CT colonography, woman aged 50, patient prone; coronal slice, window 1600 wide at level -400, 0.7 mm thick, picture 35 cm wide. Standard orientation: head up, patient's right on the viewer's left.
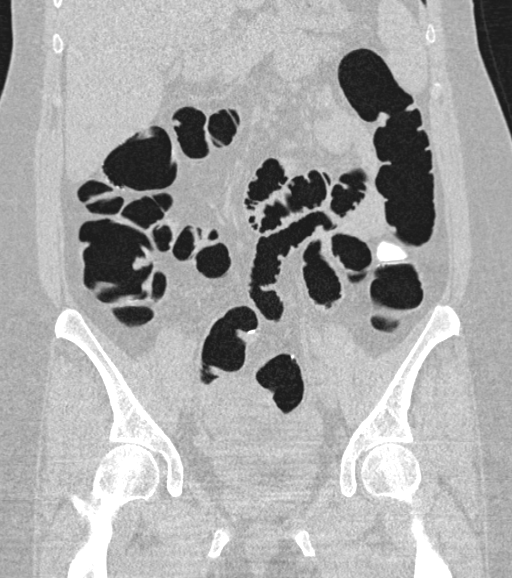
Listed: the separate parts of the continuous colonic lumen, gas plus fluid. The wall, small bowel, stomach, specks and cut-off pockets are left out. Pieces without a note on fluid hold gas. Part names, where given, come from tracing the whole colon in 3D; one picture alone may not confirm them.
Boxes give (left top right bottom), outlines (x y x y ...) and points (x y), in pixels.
9 separate pieces of colon lumen.
1. Ascending colon, on the patient's right: (79 219 151 301); 3.2 cm wide.
2. Right colic (hepatic) flexure, on the patient's right: (103 127 175 190); 3.4 cm wide.
3. Ascending colon near the cecum, on the patient's right: (114 307 152 323); 1.1 cm wide.
4. Ascending colon near the cecum, on the patient's right: (153 273 165 297); 0.8 cm wide.
5. Sigmoid colon, near the midline: outline (239 307 249 308 256 319 254 328 234 329 235 336 244 345 242 364 238 369 233 370 208 364 204 371 216 376 206 382 202 378 203 365 206 364 202 358 206 338 218 320 232 309); 2.5 cm wide.
6. Sigmoid colon, near the midline: outline (279 355 288 355 290 360 294 361 298 366 302 381 301 398 289 411 283 411 277 405 274 399 275 392 270 387 263 386 256 376 258 371 271 359); 2.3 cm wide.
7. Splenic flexure running into the transverse colon, on the patient's left: outline (360 49 375 53 396 84 411 97 404 111 417 110 420 125 415 129 422 130 427 138 423 149 430 152 427 172 432 176 434 216 428 239 419 244 397 235 397 228 386 218 388 199 376 185 381 167 392 163 378 157 374 137 391 116 379 111 375 119 363 119 340 84 341 60); 3.4 cm wide.
8. Descending colon near the sigmoid colon, on the patient's left: (371 242 422 308); 2.9 cm wide; about 20% fluid, contrast-tagged, about 890 HU, fluid at (377 242 409 269).
9. Sigmoid-descending junction, on the patient's left: (372 317 392 329); 0.6 cm wide.